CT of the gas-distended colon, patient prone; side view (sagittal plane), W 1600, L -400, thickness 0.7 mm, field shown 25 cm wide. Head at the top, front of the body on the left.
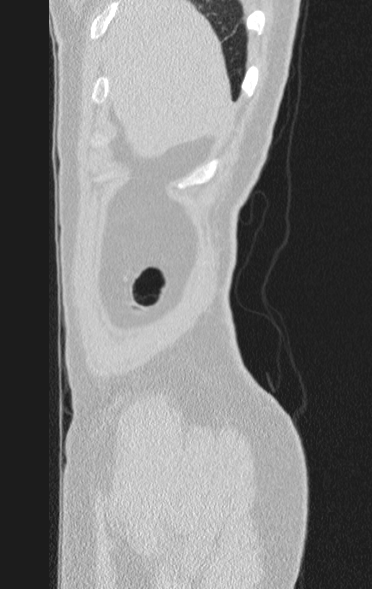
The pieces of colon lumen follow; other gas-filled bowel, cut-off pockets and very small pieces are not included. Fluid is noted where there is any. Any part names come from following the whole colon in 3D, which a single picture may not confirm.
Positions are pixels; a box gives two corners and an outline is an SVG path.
The plane lies 12 cm right of the midline. One piece of colon lumen.
1. Cecum: x1=134 y1=269 x2=163 y2=305; 1.6 cm wide.